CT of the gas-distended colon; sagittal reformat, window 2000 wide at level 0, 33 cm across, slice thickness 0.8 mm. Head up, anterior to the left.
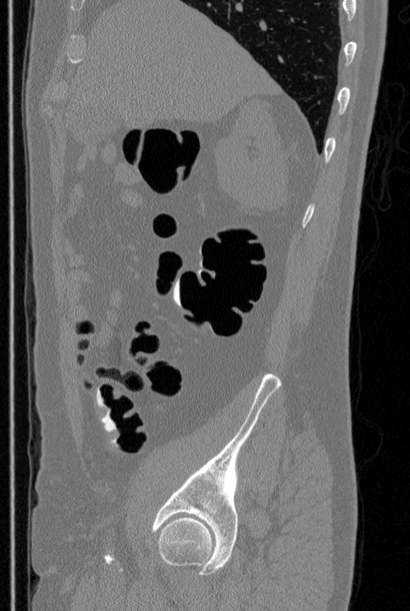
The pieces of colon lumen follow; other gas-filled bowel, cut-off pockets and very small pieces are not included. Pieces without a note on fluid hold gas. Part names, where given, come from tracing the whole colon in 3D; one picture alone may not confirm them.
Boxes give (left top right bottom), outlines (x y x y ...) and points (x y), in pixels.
Patient prone (lying on the front): fluid settles along the front wall.
The plane lies 9 cm right of the midline. Colon lumen: 5 pieces.
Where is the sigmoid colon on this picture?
Outline (105 384 111 386 111 397 114 400 124 396 132 404 130 408 123 412 121 417 129 419 136 413 141 421 141 424 137 425 134 431 144 434 145 439 136 451 124 450 117 441 121 435 120 428 115 430 104 428 105 424 102 419 107 410 112 407 97 402 96 390), 1.7 cm wide, fluid fills about 20%, tagged (820 HU), up to 14 mm deep, fluid at (96 389 105 404) and (102 409 118 430).
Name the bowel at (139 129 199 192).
Transverse colon near the hepatic flexure, 3.1 cm wide.
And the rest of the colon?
Transverse colon near the hepatic flexure, (123 130 139 163), 1.1 cm wide.
Cecum, (147 361 180 394), 2.1 cm wide.
Ascending colon, outline (231 230 255 236 246 242 259 244 264 256 250 259 249 263 263 266 265 279 259 297 247 301 252 305 248 310 230 307 241 322 235 332 226 335 217 333 208 319 197 322 187 318 186 315 193 318 193 312 176 304 173 296 177 280 185 273 192 272 201 287 207 284 199 270 215 279 214 270 200 267 204 257 199 252 206 240 220 244 218 234), 3.5 cm wide, under 5% fluid, contrast-tagged, about 940 HU, up to 7 mm deep, fluid at (173 280 181 305).